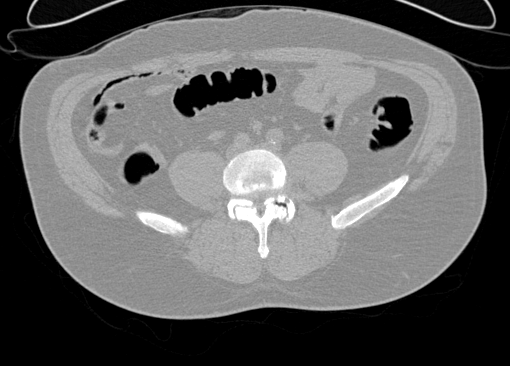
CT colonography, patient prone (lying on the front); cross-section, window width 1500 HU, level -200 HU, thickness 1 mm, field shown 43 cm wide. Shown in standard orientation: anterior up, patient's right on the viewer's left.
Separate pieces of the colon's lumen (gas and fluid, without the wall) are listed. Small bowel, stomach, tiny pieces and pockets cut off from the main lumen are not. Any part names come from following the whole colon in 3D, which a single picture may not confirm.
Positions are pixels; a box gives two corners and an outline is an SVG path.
Level: about 1 cm below the iliac crests. 4 separate pieces of colon lumen.
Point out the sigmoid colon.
On the patient's right, outline M240 68L256 69L260 73L262 78L260 95L252 90L249 97L235 96L226 101L217 100L212 104L207 103L200 109L193 106L192 115H186L176 107L174 98L177 89L189 85L192 78L203 75L207 83L212 86V74L221 72L230 83L231 74Z, 2.2 cm wide, filled with gas; near the midline, x1=266 y1=75 x2=275 y2=92, 0.6 cm wide, no fluid.
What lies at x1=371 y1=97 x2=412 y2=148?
Junction of the sigmoid and descending colon, 2.1 cm wide, filled with gas.
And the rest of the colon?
Cecum, on the patient's right, x1=125 y1=153 x2=158 y2=182, 1.9 cm wide, gas-filled, no fluid.
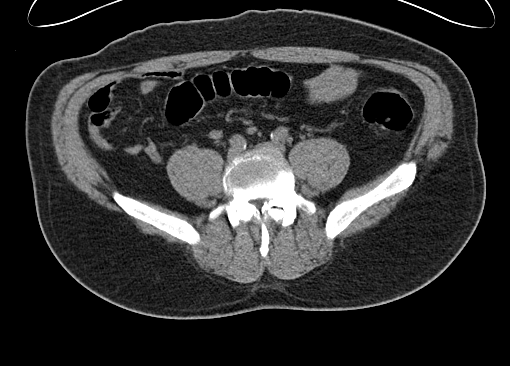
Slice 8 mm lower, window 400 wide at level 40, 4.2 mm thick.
5 separate pieces of colon lumen.
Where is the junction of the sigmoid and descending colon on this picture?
On the patient's left, x1=364 y1=94 x2=410 y2=127, 1.9 cm wide, gas only.
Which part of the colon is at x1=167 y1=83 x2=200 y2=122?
Sigmoid colon, 2.3 cm wide, no fluid.
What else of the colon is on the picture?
Sigmoid colon, on the patient's right, outline M198 77H206L209 80L213 92L211 96L206 97L198 87L195 80Z, 1.1 cm wide, filled with gas.
Sigmoid colon, on the patient's right, x1=214 y1=73 x2=229 y2=93, 1.1 cm wide, gas only.
Sigmoid colon, near the midline, x1=232 y1=68 x2=288 y2=95, 2.0 cm wide, no fluid.
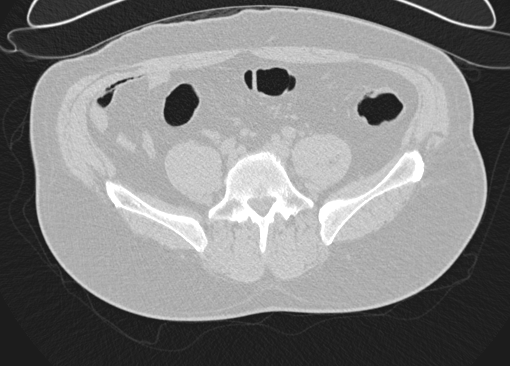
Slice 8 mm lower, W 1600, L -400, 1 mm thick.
4 separate pieces of colon lumen.
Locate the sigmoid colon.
On the patient's right, x1=164 y1=84 x2=198 y2=125, 2.5 cm wide, gas only; near the midline, x1=245 y1=71 x2=251 y2=88, 0.6 cm wide, gas-filled, no fluid; near the midline, x1=257 y1=68 x2=294 y2=94, 2.2 cm wide, gas-filled, no fluid.
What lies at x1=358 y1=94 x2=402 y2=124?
Junction of the sigmoid and descending colon, 2.2 cm wide, no fluid.